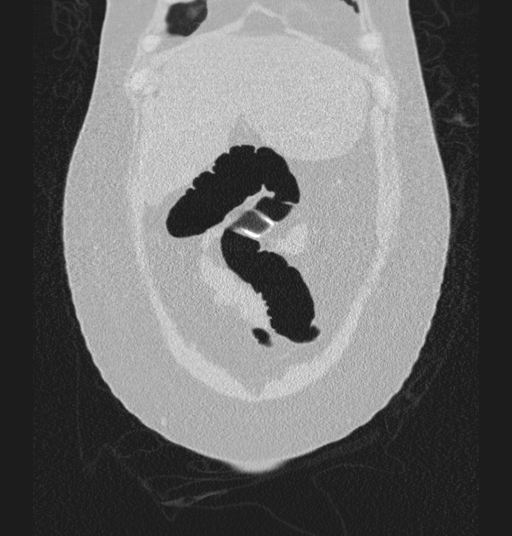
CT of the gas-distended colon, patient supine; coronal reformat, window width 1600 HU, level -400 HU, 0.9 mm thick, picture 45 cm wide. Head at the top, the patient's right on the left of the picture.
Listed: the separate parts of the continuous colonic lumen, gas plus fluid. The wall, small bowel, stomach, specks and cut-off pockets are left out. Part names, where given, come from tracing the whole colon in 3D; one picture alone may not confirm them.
Pixels: a box is [left, top, right, bottom], an outline [x, y, x, y, ...], a point [x, y].
Colon lumen: 2 pieces.
| Part | Side | Place | Width | Content |
| --- | --- | --- | --- | --- |
| transverse colon near the right colic (hepatic) flexure | across the midline | outline [236, 146, 251, 146, 254, 153, 259, 148, 269, 148, 280, 156, 295, 180, 298, 201, 282, 201, 290, 206, 289, 210, 273, 220, 262, 234, 231, 227, 263, 198, 275, 197, 275, 191, 262, 183, 259, 190, 247, 195, 204, 231, 171, 234, 167, 219, 172, 208, 186, 191, 196, 189, 195, 178, 204, 172, 214, 174, 216, 160] | 4.0 cm | a trace of fluid |
| transverse colon | near the midline | outline [228, 228, 256, 241, 257, 253, 272, 252, 283, 258, 287, 267, 297, 270, 313, 305, 309, 326, 317, 333, 310, 340, 294, 341, 272, 327, 272, 317, 267, 311, 270, 308, 262, 292, 256, 291, 230, 267, 223, 256, 221, 240] | 3.8 cm | filled with gas |